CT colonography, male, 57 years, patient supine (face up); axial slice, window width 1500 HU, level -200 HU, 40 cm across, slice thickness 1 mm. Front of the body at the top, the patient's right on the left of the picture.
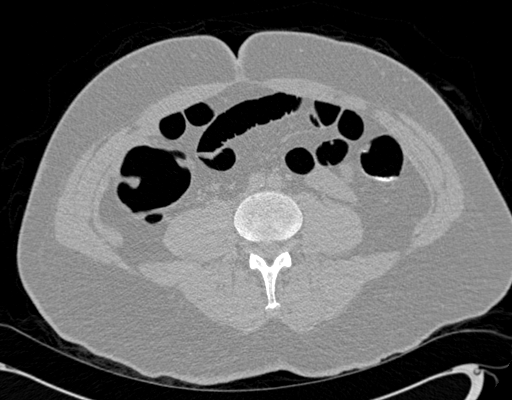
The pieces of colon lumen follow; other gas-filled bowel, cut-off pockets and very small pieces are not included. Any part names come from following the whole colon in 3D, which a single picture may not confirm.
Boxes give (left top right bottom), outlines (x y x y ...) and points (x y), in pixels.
Height: about 1 cm above the top of the iliac crests. Colon lumen: 3 pieces.
1. Loop of colon, on the patient's right: (118 146 189 211); 3.4 cm wide; filled with gas.
2. Loop of colon, on the patient's right: (146 215 161 222); 0.6 cm wide; filled with gas.
3. Loop of colon, on the patient's left: (361 136 402 176); 2.7 cm wide; gas-filled; some tagged residue lies along the wall.